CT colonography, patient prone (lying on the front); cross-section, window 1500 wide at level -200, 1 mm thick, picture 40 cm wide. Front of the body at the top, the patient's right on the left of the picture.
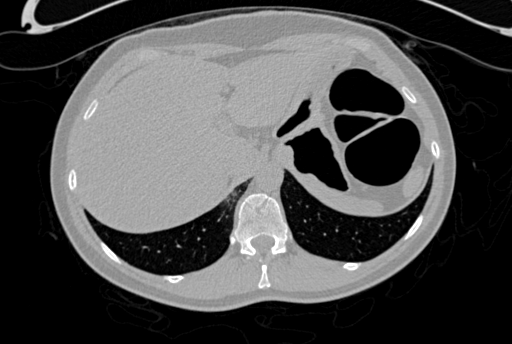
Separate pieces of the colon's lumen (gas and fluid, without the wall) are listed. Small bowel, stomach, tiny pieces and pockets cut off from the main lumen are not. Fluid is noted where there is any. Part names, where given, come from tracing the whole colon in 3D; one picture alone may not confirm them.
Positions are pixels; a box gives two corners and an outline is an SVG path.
Level: about 17 cm above the top of the iliac crests. Colon lumen: 3 pieces.
1. Left colic (splenic) flexure, on the patient's left: x1=330 y1=69 x2=403 y2=114; 3.1 cm wide.
2. Left colic (splenic) flexure, on the patient's left: outline M340 115L366 117L373 120L380 118L384 119L378 120L348 140L343 141L338 136L334 122L336 117Z; 1.7 cm wide.
3. Descending colon running into the left colic (splenic) flexure, on the patient's left: x1=345 y1=119 x2=419 y2=185; 4.3 cm wide.